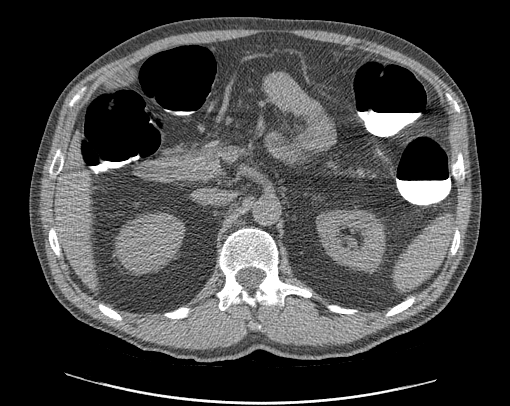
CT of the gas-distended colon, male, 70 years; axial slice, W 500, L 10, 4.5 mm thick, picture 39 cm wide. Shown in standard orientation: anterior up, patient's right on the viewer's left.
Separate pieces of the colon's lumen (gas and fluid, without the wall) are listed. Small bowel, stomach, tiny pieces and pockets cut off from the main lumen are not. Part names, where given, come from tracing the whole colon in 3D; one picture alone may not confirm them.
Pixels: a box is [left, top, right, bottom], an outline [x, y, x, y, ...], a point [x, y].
Position: supine (face up), as the fluid layers on the posterior side.
Level: about 11 cm above the top of the iliac crests. 4 separate pieces of colon lumen.
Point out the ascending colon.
On the patient's right, [83, 91, 159, 171], 3.8 cm wide, about 10% fluid, tagged bright, near 770 HU, fluid at [90, 153, 139, 171].
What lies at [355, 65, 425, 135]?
Transverse colon, 4.1 cm wide, 30% of it is fluid, tagged bright, near 1180 HU, up to 22 mm deep, fluid at [359, 107, 420, 135].
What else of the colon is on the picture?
Transverse colon near the hepatic flexure, on the patient's right, [140, 46, 214, 110], 4.5 cm wide, gas, with bright residue at its wall.
Descending colon, on the patient's left, [397, 139, 449, 204], 3.9 cm wide, about 40% fluid, tagged (1120 HU), up to 22 mm deep, fluid at [398, 177, 449, 204].